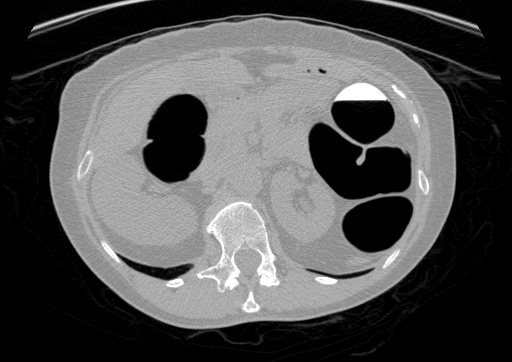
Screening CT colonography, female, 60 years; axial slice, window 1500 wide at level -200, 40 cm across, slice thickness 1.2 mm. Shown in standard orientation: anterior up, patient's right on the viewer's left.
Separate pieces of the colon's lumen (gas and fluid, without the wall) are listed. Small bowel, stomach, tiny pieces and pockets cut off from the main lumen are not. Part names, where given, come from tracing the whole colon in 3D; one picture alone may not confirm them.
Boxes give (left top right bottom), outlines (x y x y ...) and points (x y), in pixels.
Patient prone (lying on the front): fluid settles along the front wall.
Height: about 12 cm above the iliac crests. 4 separate pieces of colon lumen.
| Part | Side | Place | Width | Content |
| --- | --- | --- | --- | --- |
| transverse colon running into the right colic (hepatic) flexure | on the patient's right | (144 95 206 181) | 3.9 cm | gas only |
| transverse colon near the left colic (splenic) flexure | on the patient's left | outline (321 123 361 148 354 161 357 166 365 161 370 148 399 149 409 157 407 187 358 198 340 195 319 173 311 155 310 132) | 3.5 cm | gas only |
| transverse colon | on the patient's left | (331 83 393 143) | 4.2 cm | fluid fills about 25%, tagged bright, near 850 HU, up to 16 mm deep, fluid at (335 83 387 102) |
| descending colon | on the patient's left | (343 197 412 251) | 3.9 cm | gas only |